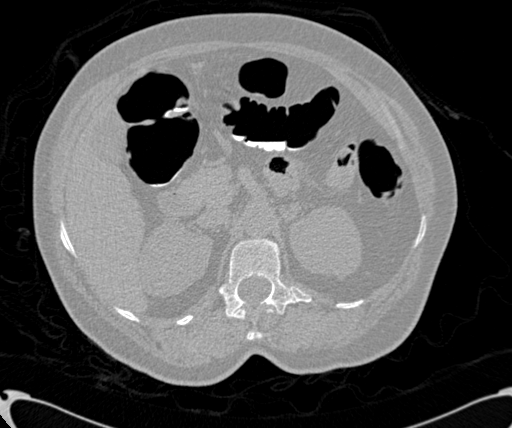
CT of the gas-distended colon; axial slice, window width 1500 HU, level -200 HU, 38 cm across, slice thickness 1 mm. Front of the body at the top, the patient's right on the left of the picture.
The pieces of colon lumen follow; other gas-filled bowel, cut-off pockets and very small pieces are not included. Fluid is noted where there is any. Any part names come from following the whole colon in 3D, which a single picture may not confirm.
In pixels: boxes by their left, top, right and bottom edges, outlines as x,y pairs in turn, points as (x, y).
The fluid lies against the posterior wall of the bowel, so the patient is supine (lying on the back).
Height: about 9 cm above the top of the iliac crests. 4 separate pieces of colon lumen.
Hepatic flexure running into the ascending colon, on the patient's right, at outline (148,73,176,77,188,94,178,97,161,117,195,119,198,127,191,154,162,186,152,186,138,175,130,164,131,151,127,150,129,129,149,126,156,120,126,121,117,107,119,99): 4.0 cm wide, gas-filled; some tagged residue lies along the wall. Transverse colon, near the midline, at outline (330,87,338,94,337,103,330,100,333,113,298,149,289,149,286,139,285,147,280,150,247,145,232,136,235,125,224,122,224,117,232,110,240,110,240,100,244,97,249,102,264,105,268,113,272,108,283,107,287,117,290,107,309,103,319,92): 2.9 cm wide, 10% of it is fluid, contrast-tagged, about 980 HU, fluid at (l=232, t=134, r=285, b=150). Transverse colon, near the midline, at (l=239, t=58, r=286, b=97): 2.6 cm wide. Descending colon, on the patient's left, at (l=359, t=140, r=400, b=196): 2.6 cm wide.